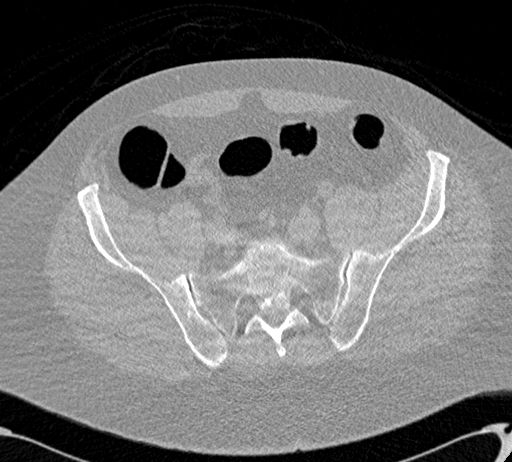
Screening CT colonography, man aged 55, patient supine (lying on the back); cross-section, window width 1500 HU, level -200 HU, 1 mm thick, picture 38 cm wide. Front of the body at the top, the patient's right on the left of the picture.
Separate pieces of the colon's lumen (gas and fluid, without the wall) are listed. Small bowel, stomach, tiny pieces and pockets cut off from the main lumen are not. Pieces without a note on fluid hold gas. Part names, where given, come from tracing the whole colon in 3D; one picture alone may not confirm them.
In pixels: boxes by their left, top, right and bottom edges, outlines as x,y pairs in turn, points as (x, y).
Level: about 6 cm below the iliac crests. The open lumen of the colon shows in 5 places.
Cecum, on the patient's right, at (l=119, t=126, r=166, b=187): 3.3 cm wide. Cecum, on the patient's right, at outline (170,154,183,168,184,175,177,183,165,187,162,186,162,181): 1.4 cm wide. Sigmoid colon, near the midline, at (l=219, t=137, r=270, b=175): 2.7 cm wide. Sigmoid colon, on the patient's left, at (l=280, t=123, r=315, b=155): 1.9 cm wide. Sigmoid colon, on the patient's left, at (l=354, t=115, r=382, b=148): 2.0 cm wide.